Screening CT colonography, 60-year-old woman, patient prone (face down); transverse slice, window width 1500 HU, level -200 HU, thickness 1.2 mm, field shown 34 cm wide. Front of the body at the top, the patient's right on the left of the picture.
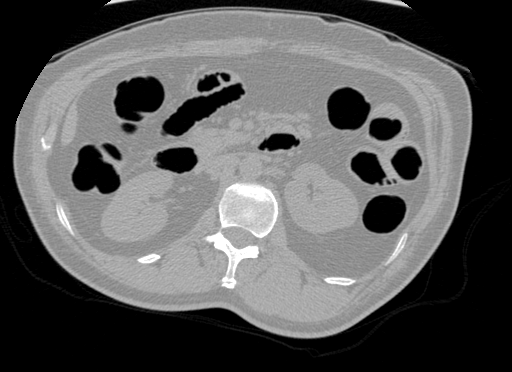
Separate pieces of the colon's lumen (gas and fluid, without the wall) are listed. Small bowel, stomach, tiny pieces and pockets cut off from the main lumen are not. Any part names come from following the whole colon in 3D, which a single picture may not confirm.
In pixels: boxes by their left, top, right and bottom edges, outlines as x,y pairs in turn, points as (x, y).
Height: about 10 cm above the top of the iliac crests. The open lumen of the colon shows in 5 places.
1. Ascending colon near the right colic (hepatic) flexure, on the patient's right: (l=73, t=146, r=119, b=192); 1.9 cm wide; filled with gas.
2. Right colic (hepatic) flexure, on the patient's right: (l=104, t=144, r=119, b=158); 0.5 cm wide; filled with gas.
3. Transverse colon near the right colic (hepatic) flexure, on the patient's right: (l=115, t=77, r=163, b=120); 2.1 cm wide; no fluid.
4. Transverse colon, on the patient's left: (l=328, t=88, r=369, b=128); 2.5 cm wide; gas only.
5. Descending colon, on the patient's left: (l=363, t=196, r=405, b=232); 2.3 cm wide; gas-filled, no fluid.
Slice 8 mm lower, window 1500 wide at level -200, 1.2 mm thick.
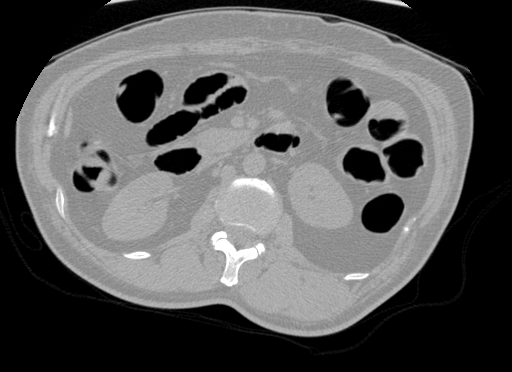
5 separate pieces of colon lumen.
1. Ascending colon near the right colic (hepatic) flexure, on the patient's right: (l=74, t=172, r=92, b=191); 0.7 cm wide; gas-filled, no fluid.
2. Ascending colon near the right colic (hepatic) flexure, on the patient's right: (l=83, t=167, r=100, b=178); 0.7 cm wide; gas-filled, no fluid.
3. Transverse colon near the right colic (hepatic) flexure, on the patient's right: (l=117, t=70, r=162, b=121); 2.2 cm wide; gas only.
4. Transverse colon, on the patient's left: (l=327, t=81, r=368, b=125); 1.8 cm wide; filled with gas.
5. Descending colon, on the patient's left: (l=362, t=194, r=403, b=231); 2.2 cm wide; no fluid.
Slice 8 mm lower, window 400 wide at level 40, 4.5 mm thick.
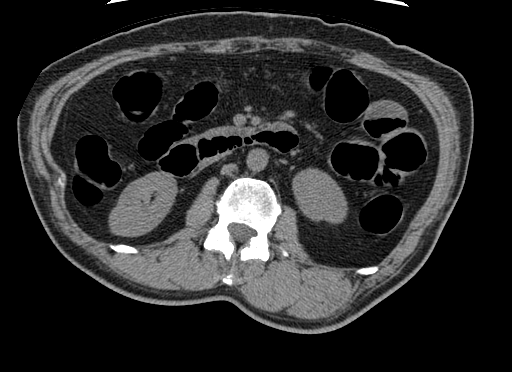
Colon lumen: 6 pieces.
1. Ascending colon, on the patient's right: outline (76,180,96,189,99,193,98,197,94,201,89,203,82,201,77,196,74,188); 1.1 cm wide; filled with gas.
2. Ascending colon near the right colic (hepatic) flexure, on the patient's right: outline (87,137,100,139,105,145,107,159,117,165,119,174,111,183,104,177,95,177,80,165,78,145); 1.9 cm wide; gas-filled, no fluid.
3. Transverse colon near the right colic (hepatic) flexure, on the patient's right: (l=114, t=75, r=154, b=109); 2.0 cm wide; filled with gas.
4. Transverse colon, on the patient's left: (l=312, t=71, r=328, b=84); 0.8 cm wide; filled with gas.
5. Transverse colon, on the patient's left: (l=326, t=71, r=366, b=120); 2.5 cm wide; filled with gas.
6. Descending colon, on the patient's left: (l=362, t=197, r=400, b=231); 2.1 cm wide; filled with gas.